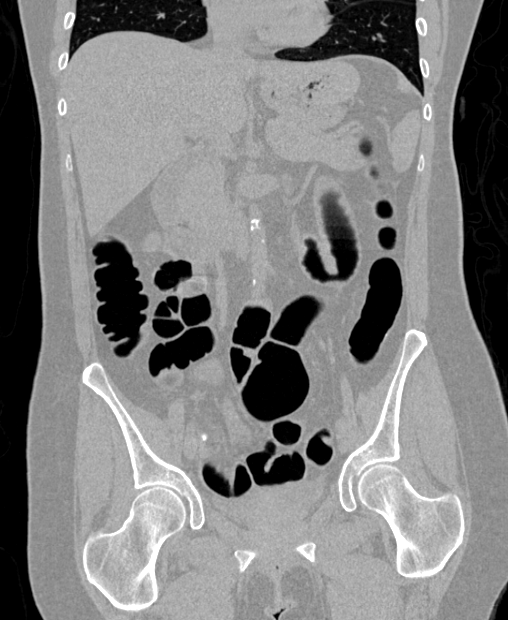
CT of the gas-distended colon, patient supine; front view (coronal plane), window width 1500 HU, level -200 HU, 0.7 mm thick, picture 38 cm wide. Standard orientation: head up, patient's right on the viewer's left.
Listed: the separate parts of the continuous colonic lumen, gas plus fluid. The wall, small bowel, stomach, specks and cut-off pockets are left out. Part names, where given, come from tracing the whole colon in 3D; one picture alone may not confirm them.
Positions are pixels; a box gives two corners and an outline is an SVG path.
The open lumen of the colon shows in 8 places.
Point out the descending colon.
Descending colon near the sigmoid colon, on the patient's left, outline M381 259L392 260L398 268L401 285L399 305L376 351L370 358L359 360L351 352L349 339L361 318L371 288L370 270Z, 2.5 cm wide, gas only; on the patient's left, x1=377 y1=202 x2=391 y2=217, 1.0 cm wide, gas-filled, no fluid; on the patient's left, x1=379 y1=227 x2=394 y2=248, 1.1 cm wide, no fluid.
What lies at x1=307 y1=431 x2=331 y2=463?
Sigmoid colon, 1.4 cm wide, filled with gas.
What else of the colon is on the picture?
Ascending colon, on the patient's right, outline M109 241L119 242L129 254L131 264L138 272L134 279L141 284L137 293L147 300V305L139 310L145 319L138 327L137 341L124 355L117 354L115 349L130 338L110 339L113 336L103 329L107 325L98 319V309L106 301L97 296L102 289L97 284L95 272L107 265L96 262L98 256L93 250L100 243Z, 2.8 cm wide, almost all gas.
Sigmoid colon, near the midline, x1=242 y1=342 x2=308 y2=419, 4.3 cm wide, gas-filled, no fluid.
Sigmoid colon, on the patient's left, outline M302 297H309L314 300L317 304V309L304 328L303 334L297 343L293 344L272 337V330L281 318L282 313L288 306Z, 2.0 cm wide, no fluid.
Sigmoid colon, near the midline, x1=273 y1=422 x2=299 y2=443, 1.6 cm wide, filled with gas.